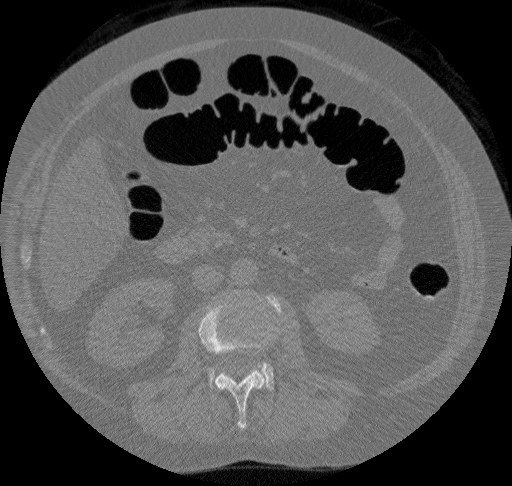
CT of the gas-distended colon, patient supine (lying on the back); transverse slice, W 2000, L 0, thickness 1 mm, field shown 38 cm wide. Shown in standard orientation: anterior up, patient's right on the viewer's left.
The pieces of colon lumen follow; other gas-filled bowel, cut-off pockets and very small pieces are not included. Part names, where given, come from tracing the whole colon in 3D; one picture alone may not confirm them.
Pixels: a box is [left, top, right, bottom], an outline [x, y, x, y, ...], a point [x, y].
Level: about 6 cm above the top of the iliac crests. The open lumen of the colon shows in 5 places.
| Part | Side | Place | Width | Content |
| --- | --- | --- | --- | --- |
| colonic loop | on the patient's right | [129, 186, 160, 211] | 1.6 cm | filled with gas |
| colonic loop | on the patient's right | [130, 212, 162, 239] | 1.9 cm | gas only |
| colonic loop | across the midline | outline [226, 94, 237, 98, 240, 112, 249, 104, 257, 124, 263, 114, 274, 117, 280, 134, 283, 121, 290, 119, 304, 133, 306, 142, 294, 139, 287, 146, 282, 137, 274, 147, 266, 139, 257, 146, 250, 142, 248, 131, 243, 145, 238, 146, 234, 128, 230, 141, 225, 133, 222, 135, 226, 146, 222, 151, 218, 149, 209, 162, 176, 163, 160, 159, 148, 150, 144, 134, 152, 123, 178, 113, 187, 118, 204, 105, 209, 105, 220, 118, 215, 101] | 3.6 cm | gas only |
| colonic loop | on the patient's left | outline [329, 104, 335, 105, 334, 116, 339, 114, 340, 107, 346, 107, 359, 114, 359, 126, 368, 119, 385, 129, 388, 134, 382, 144, 392, 139, 401, 151, 404, 165, 403, 173, 394, 181, 399, 185, 396, 189, 382, 192, 353, 186, 346, 174, 358, 160, 352, 157, 346, 163, 332, 162, 324, 153, 327, 147, 315, 143, 308, 126, 325, 115] | 3.2 cm | gas only |
| colonic loop | on the patient's left | [411, 264, 447, 294] | 2.1 cm | gas-filled, no fluid |